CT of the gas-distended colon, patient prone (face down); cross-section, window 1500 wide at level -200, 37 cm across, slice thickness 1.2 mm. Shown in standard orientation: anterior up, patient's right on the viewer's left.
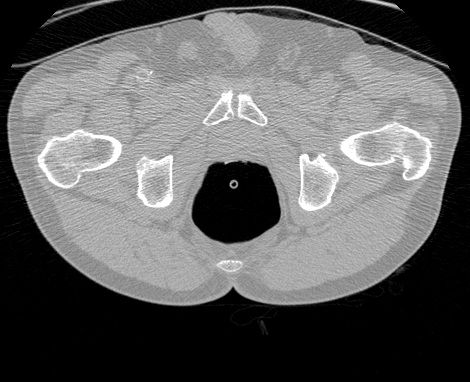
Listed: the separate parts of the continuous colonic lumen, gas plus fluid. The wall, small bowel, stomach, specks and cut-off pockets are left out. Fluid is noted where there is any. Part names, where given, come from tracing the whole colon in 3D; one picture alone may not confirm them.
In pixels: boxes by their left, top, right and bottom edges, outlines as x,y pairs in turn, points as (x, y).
Level: about 17 cm below the iliac crests. The open lumen of the colon shows in one place.
1. Rectum, across the midline: (l=192, t=162, r=279, b=242); 6.0 cm wide.